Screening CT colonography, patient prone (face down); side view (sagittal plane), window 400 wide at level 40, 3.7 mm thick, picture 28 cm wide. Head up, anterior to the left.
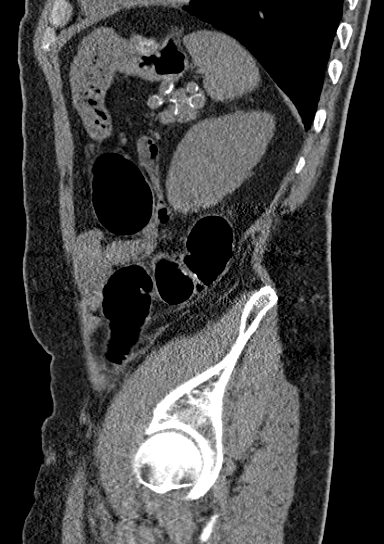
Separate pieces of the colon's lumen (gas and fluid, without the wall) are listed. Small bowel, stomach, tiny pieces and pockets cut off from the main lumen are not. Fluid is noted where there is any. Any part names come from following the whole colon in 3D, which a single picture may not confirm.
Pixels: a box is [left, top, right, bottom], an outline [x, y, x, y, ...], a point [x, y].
The plane lies 8 cm left of the midline. 4 separate pieces of colon lumen.
| Part | Place | Width |
| --- | --- | --- |
| transverse colon | [94, 156, 150, 232] | 4.1 cm |
| sigmoid-descending junction | outline [131, 267, 140, 268, 149, 278, 148, 289, 137, 287, 138, 293, 149, 300, 146, 314, 138, 320, 139, 324, 129, 327, 134, 330, 131, 333, 132, 340, 123, 343, 122, 351, 118, 351, 113, 343, 116, 341, 114, 322, 105, 312, 104, 289, 118, 271] | 2.8 cm |
| descending colon | [156, 264, 191, 302] | 2.1 cm |
| descending colon | [186, 217, 231, 283] | 3.1 cm |